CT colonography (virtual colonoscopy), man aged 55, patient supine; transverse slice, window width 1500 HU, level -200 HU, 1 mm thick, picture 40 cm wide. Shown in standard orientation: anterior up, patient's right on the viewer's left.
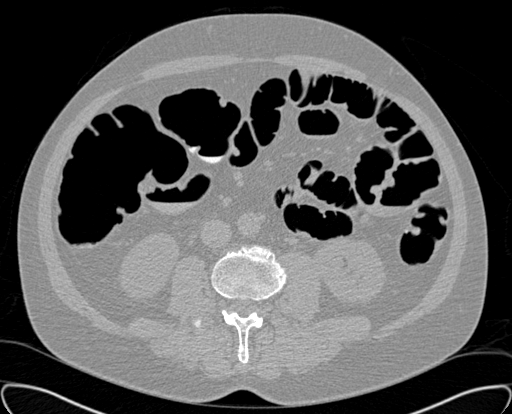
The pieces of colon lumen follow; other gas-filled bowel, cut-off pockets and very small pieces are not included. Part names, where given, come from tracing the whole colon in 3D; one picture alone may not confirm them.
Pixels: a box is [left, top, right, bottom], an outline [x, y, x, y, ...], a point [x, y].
Height: about 4 cm above the top of the iliac crests. 3 separate pieces of colon lumen.
Stretch from the ascending colon to the cecum, on the patient's right, at outline [125, 105, 148, 114, 158, 132, 176, 141, 185, 152, 187, 165, 176, 180, 168, 183, 158, 181, 151, 168, 136, 184, 140, 200, 134, 211, 127, 212, 118, 205, 115, 213, 121, 221, 113, 224, 104, 236, 94, 242, 71, 243, 59, 227, 64, 168, 74, 157, 72, 149, 85, 129, 96, 137, 100, 134, 92, 124, 96, 116, 107, 114, 118, 128, 124, 127, 113, 111]: 5.4 cm wide, no fluid. Transverse colon, on the patient's right, at outline [191, 89, 213, 91, 219, 97, 217, 101, 221, 108, 231, 103, 239, 111, 236, 126, 226, 138, 227, 147, 217, 161, 203, 160, 199, 156, 199, 144, 188, 144, 161, 120, 161, 102]: 4.0 cm wide, under 5% fluid, tagged (490 HU), up to 7 mm deep, fluid at [199, 154, 221, 162]. Descending colon, on the patient's left, at outline [423, 206, 445, 211, 445, 218, 441, 214, 437, 217, 438, 222, 445, 227, 445, 231, 440, 238, 432, 237, 433, 248, 425, 261, 409, 263, 403, 259, 401, 254, 401, 240, 404, 234, 409, 232, 412, 236, 417, 236, 421, 233, 421, 228, 413, 224, 412, 220, 414, 218, 423, 218, 426, 215, 424, 211, 419, 210]: 2.0 cm wide, gas only.